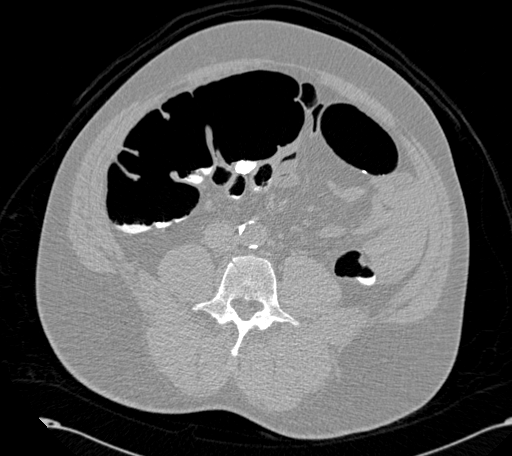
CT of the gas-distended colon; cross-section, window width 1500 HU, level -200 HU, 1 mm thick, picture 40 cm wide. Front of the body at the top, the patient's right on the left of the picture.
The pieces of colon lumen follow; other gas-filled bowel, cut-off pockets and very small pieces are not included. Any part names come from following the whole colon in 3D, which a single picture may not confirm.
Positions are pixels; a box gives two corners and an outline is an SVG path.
Position: supine, as the fluid layers on the posterior side.
Height: at the top of the iliac crests. The open lumen of the colon shows in 3 places.
1. Colon, across the midline: outline M253 71L277 72L297 83L292 99L302 108L303 122L294 139L239 173L235 162L215 149L206 124L211 171L198 183L174 169L168 173L198 192L188 214L139 232L117 227L107 207L109 168L114 163L133 181L141 177L118 160L122 151L139 156L124 146L130 131L156 109L168 121L162 105L179 94L193 97L201 86Z; 6.4 cm wide; 5% of it is fluid, tagged (520 HU), fluid at x1=235 y1=158 x2=256 y2=173, x1=186 y1=165 x2=212 y2=183 and x1=116 y1=215 x2=184 y2=233.
2. Colon, on the patient's left: x1=321 y1=104 x2=397 y2=174; 3.8 cm wide; no fluid.
3. Colon, on the patient's left: outline M353 251L359 254L356 260L361 268H367L375 277L372 283L365 284L356 279H351L346 274L341 276L336 274L335 266L338 259L348 252Z; 1.6 cm wide; fluid fills about 20%, tagged (690 HU), up to 8 mm deep, fluid at x1=351 y1=275 x2=375 y2=284.